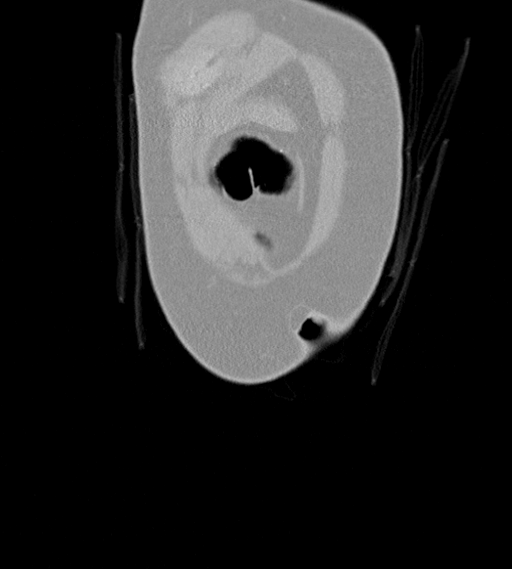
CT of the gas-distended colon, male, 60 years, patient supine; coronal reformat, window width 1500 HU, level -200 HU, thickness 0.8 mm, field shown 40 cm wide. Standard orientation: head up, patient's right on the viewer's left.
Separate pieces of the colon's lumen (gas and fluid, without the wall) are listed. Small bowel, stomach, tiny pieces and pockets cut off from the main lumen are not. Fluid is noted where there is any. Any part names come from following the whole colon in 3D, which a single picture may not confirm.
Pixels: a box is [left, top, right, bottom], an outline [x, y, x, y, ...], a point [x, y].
Colon lumen: one piece.
1. Colonic loop, near the midline: outline [241, 138, 262, 142, 287, 162, 290, 170, 279, 191, 263, 190, 259, 184, 255, 186, 253, 171, 249, 166, 247, 172, 251, 193, 248, 197, 236, 199, 226, 190, 216, 170, 220, 162, 236, 149, 237, 141, 241, 141]; 2.7 cm wide.